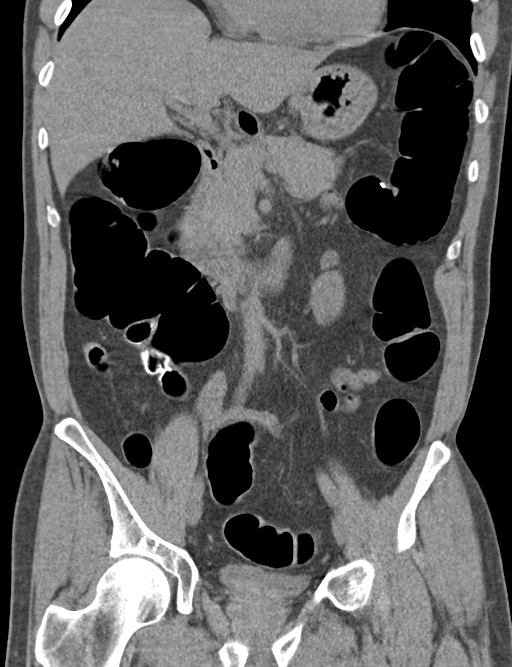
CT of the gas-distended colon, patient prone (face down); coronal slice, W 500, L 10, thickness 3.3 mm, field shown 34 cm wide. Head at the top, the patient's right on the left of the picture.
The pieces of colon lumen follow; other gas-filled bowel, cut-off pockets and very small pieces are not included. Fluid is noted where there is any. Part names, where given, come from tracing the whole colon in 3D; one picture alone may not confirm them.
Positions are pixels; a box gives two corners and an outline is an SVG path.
Colon lumen: 10 pieces.
1. Stretch from the ascending colon to the cecum, on the patient's right: outline M91 199L109 203L118 210L103 225V230L119 226L123 216L133 222L132 229L140 231L145 241L142 262L158 251L168 255L170 261L186 262L199 273L183 296L204 279L214 296L208 305L220 307L227 326L224 342L215 353L202 359H184L161 348L155 338L162 311L119 327L111 320L112 308L100 317L79 309L76 296L81 290L75 280L73 210Z; 4.4 cm wide.
2. Transverse colon near the hepatic flexure, on the patient's right: x1=104 y1=141 x2=198 y2=208; 4.1 cm wide.
3. Sigmoid colon near the rectum, near the midline: x1=208 y1=425 x2=250 y2=501; 2.6 cm wide.
4. Sigmoid colon, near the midline: outline M242 515L251 516L257 521L256 531L270 527L275 538H281L287 533L290 537V562L278 565L258 562L232 545L226 536V527L230 520Z; 2.0 cm wide.
5. Sigmoid colon, on the patient's left: x1=299 y1=537 x2=312 y2=560; 0.8 cm wide.
6. Splenic flexure running into the transverse colon, on the patient's left: outline M437 41L465 72L466 77L455 82L452 89L470 85L464 141L448 210L439 229L425 238L417 236L413 242H395L356 223L347 207V198L356 183L366 179L376 180L393 200L402 191L392 180L397 162L417 161L401 151L404 120L409 113L424 112L425 106L397 105L400 79Z; 3.7 cm wide.
7. Descending colon, on the patient's left: x1=374 y1=261 x2=428 y2=338; 3.0 cm wide.
8. Junction of the sigmoid and descending colon, on the patient's left: x1=376 y1=401 x2=418 y2=462; 2.8 cm wide.
9. Descending colon, on the patient's left: x1=386 y1=334 x2=437 y2=378; 2.3 cm wide.
10. Splenic flexure, on the patient's left: outline M413 33L427 34L430 36V38L428 42L409 59H406L404 61H397L395 57L399 49L401 40L405 36Z; 1.3 cm wide.